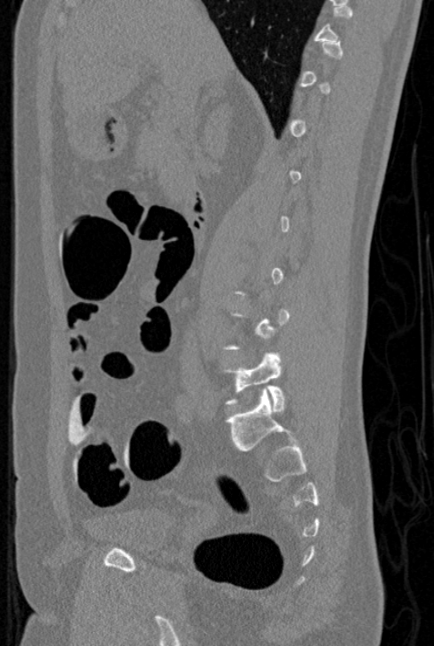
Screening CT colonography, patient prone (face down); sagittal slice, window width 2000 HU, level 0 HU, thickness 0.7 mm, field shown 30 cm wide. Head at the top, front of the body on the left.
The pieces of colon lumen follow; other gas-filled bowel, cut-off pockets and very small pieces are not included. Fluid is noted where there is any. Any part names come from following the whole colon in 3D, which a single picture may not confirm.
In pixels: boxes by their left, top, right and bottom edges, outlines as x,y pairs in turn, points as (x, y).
The plane lies 3 cm right of the midline. Colon lumen: 5 pieces.
Transverse colon at (l=60, t=215, r=130, b=299): 4.4 cm wide, gas, with bright residue at its wall. Sigmoid colon at outline (103,444,110,448,115,459,109,463,108,469,111,472,119,469,123,475,118,481,118,486,120,488,128,486,122,499,107,506,99,506,90,499,88,493,80,487,79,480,75,479,73,469,77,453,82,453,90,445): 2.3 cm wide, about 5% fluid, contrast-tagged, about 360 HU, up to 7 mm deep, fluid at (l=73, t=453, r=82, b=478). Sigmoid colon at (l=125, t=421, r=179, b=479): 3.1 cm wide, about 5% fluid, tagged bright, near 520 HU, up to 4 mm deep, fluid at (l=125, t=441, r=130, b=467). Rectum at (l=194, t=534, r=282, b=589): 3.7 cm wide. Rectum at outline (222,479,229,479,235,483,240,490,243,499,246,503,245,509,238,510,234,508,225,499,219,482,222,482): 1.1 cm wide.